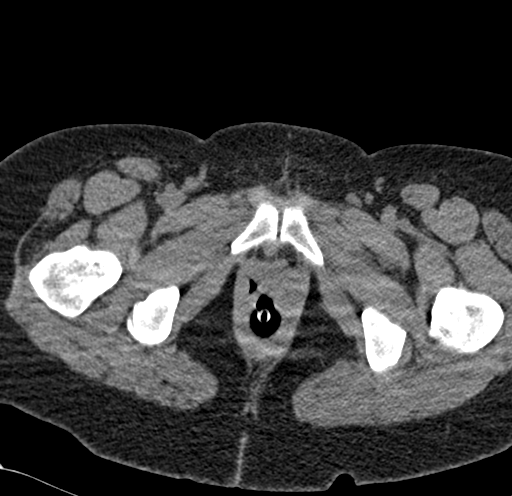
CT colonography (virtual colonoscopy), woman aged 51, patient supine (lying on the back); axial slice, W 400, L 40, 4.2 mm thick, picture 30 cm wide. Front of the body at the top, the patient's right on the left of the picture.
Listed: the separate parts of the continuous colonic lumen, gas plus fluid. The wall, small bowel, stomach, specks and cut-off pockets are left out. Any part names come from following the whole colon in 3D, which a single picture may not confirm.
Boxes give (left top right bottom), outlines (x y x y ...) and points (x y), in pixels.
Height: about 16 cm below the top of the iliac crests. One piece of colon lumen.
| Part | Side | Place | Width | Content |
| --- | --- | --- | --- | --- |
| rectum | near the midline | (253 314 277 331) | 0.4 cm | no fluid |
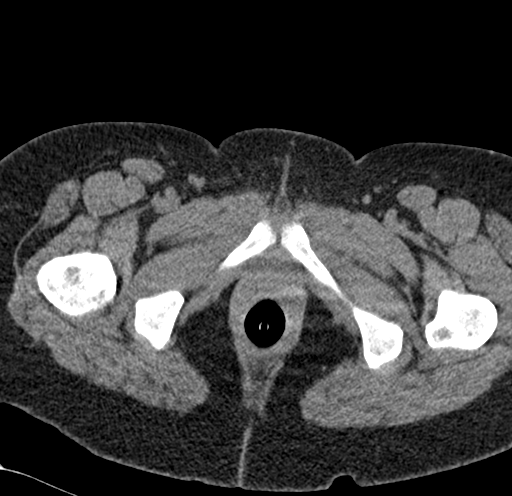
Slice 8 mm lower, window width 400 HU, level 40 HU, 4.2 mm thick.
The open lumen of the colon shows in one place.
| Part | Side | Place | Width | Content |
| --- | --- | --- | --- | --- |
| rectum | near the midline | (246 304 283 342) | 2.1 cm | gas-filled, no fluid |
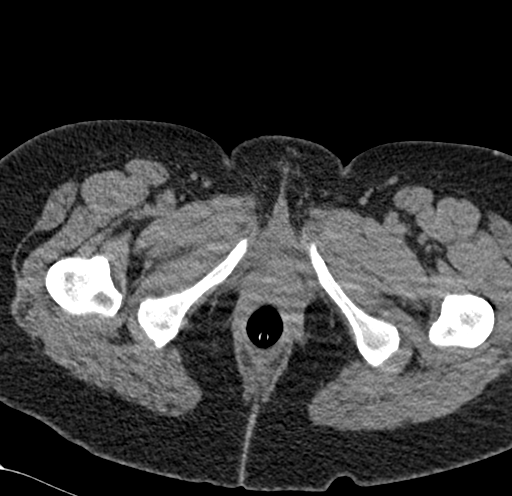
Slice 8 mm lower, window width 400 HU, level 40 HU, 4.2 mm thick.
Colon lumen: one piece.
| Part | Side | Place | Width | Content |
| --- | --- | --- | --- | --- |
| rectum | near the midline | outline (263 311 271 311 277 316 280 323 279 333 276 338 270 343 268 343 270 339 270 334 265 327 261 327 256 335 256 340 258 343 252 339 249 333 248 328 250 320 256 314 261 313) | 1.0 cm | gas-filled, no fluid |